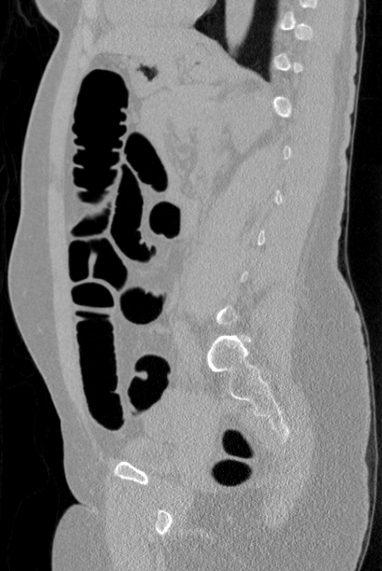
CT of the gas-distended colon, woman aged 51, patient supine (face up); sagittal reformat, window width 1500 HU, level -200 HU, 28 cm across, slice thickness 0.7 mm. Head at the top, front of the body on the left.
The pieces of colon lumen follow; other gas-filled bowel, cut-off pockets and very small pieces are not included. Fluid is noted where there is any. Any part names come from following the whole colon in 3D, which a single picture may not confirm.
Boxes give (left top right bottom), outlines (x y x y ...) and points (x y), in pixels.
The plane lies 3 cm left of the midline. 6 separate pieces of colon lumen.
Sigmoid colon at (72 283 112 306): 1.7 cm wide. Transverse colon at (73 70 127 202): 3.4 cm wide. Sigmoid colon at (76 311 122 429): 2.6 cm wide. Sigmoid colon at outline (148 356 164 360 169 370 166 373 167 383 159 398 146 408 140 409 132 403 129 388 135 377 143 381 148 378 149 375 146 370 136 369 137 362): 1.9 cm wide. Rectum at (213 460 250 485): 1.8 cm wide. Upper rectum or lowest sigmoid colon at (223 431 250 457): 1.4 cm wide.